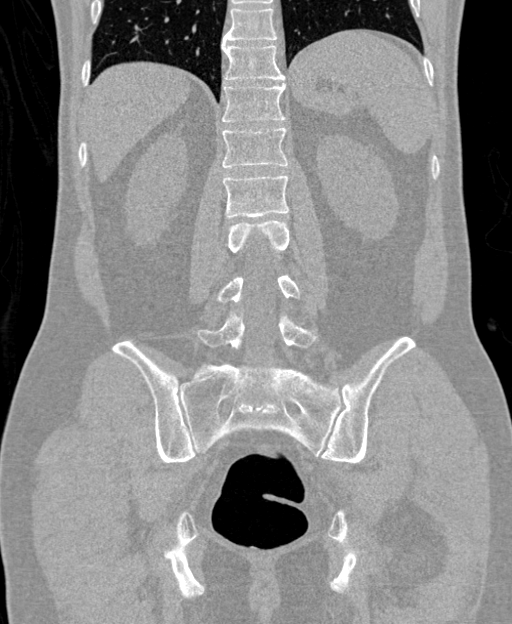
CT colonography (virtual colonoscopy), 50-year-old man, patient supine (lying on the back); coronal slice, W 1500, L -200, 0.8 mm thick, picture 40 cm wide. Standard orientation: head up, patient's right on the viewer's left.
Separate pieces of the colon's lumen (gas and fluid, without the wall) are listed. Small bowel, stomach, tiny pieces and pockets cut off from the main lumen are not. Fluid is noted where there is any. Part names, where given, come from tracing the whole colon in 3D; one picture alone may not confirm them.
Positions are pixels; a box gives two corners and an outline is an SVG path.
Colon lumen: one piece.
Rectum near the sigmoid colon, across the midline, at x1=212 y1=455 x2=307 y2=548: 4.2 cm wide.